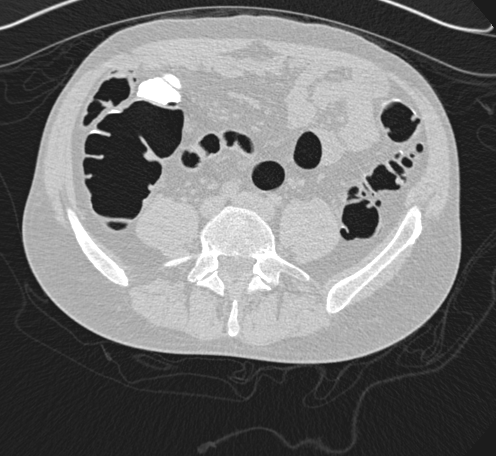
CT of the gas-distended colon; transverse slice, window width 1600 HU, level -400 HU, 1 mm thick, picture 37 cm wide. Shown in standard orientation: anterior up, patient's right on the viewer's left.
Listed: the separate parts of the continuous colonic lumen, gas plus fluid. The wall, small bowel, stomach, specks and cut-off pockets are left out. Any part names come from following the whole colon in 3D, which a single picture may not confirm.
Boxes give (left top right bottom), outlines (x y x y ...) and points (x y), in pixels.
Position: prone (face down), as the fluid layers on the anterior side.
Height: about 2 cm below the iliac crests. Colon lumen: 4 pieces.
1. Ascending colon near the cecum, on the patient's right: outline (167 74 177 79 178 100 161 107 182 112 179 143 170 154 160 157 139 134 146 149 142 156 148 162 157 162 160 174 152 184 147 184 149 192 133 217 100 214 93 207 92 193 86 184 93 174 85 173 83 163 86 158 101 160 104 155 87 153 87 138 91 134 109 137 111 133 98 128 98 124 106 116 120 114 137 102 143 82); 4.2 cm wide; 10% of it is fluid, tagged bright, near 1100 HU, up to 26 mm deep, fluid at (139 74 178 107).
2. Junction of the sigmoid and descending colon, on the patient's left: (340 200 377 239); 2.2 cm wide; gas-filled, no fluid.
3. Junction of the sigmoid and descending colon, on the patient's left: outline (381 165 384 166 388 172 395 176 394 183 399 186 398 188 380 188 375 190 369 183 367 177 370 177 374 173 374 170); 1.5 cm wide; gas only.
4. Sigmoid colon, on the patient's left: outline (395 103 400 103 410 110 412 114 409 119 412 122 416 119 419 120 411 134 401 141 396 141 390 137 388 134 391 130 388 126 384 125 381 119 384 111); 1.9 cm wide; gas only.